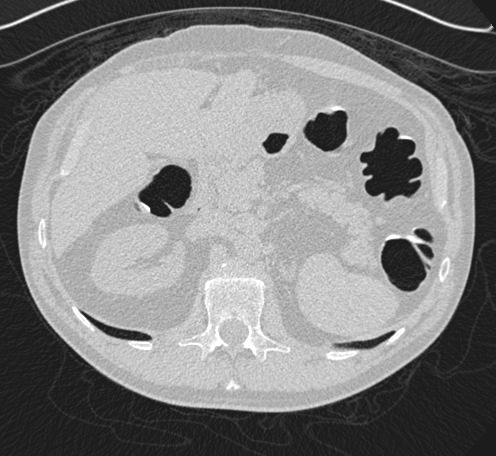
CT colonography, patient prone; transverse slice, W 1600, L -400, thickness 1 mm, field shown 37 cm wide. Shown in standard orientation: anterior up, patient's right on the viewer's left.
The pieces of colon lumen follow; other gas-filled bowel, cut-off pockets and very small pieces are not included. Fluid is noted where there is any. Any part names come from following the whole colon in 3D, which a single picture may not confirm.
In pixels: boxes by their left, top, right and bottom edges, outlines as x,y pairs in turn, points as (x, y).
The slice lies about 10 cm above the iliac crests. 6 separate pieces of colon lumen.
| Part | Side | Place | Width | Content |
| --- | --- | --- | --- | --- |
| hepatic flexure | on the patient's right | outline (169,165,186,171,190,180,190,190,183,204,179,207,174,207,162,199,170,211,167,215,162,216,151,212,151,208,140,199,139,195,153,181,154,177) | 2.6 cm | gas-filled; some tagged residue lies along the wall |
| transverse colon | on the patient's left | (l=304, t=105, r=346, b=150) | 2.6 cm | 10% of it is fluid, tagged (230 HU), up to 8 mm deep, fluid at (l=323, t=105, r=342, b=114) |
| transverse colon near the left colic (splenic) flexure | on the patient's left | outline (388,128,396,130,398,140,410,140,414,143,413,152,407,159,417,159,421,171,407,181,419,181,414,192,409,195,400,193,385,199,384,191,375,195,367,191,365,184,373,175,363,173,368,163,360,158,362,153,371,152,375,148,378,133,382,135) | 3.0 cm | gas-filled; some tagged residue lies along the wall |
| descending colon near the left colic (splenic) flexure | on the patient's left | (l=382, t=239, r=425, b=290) | 2.6 cm | gas-filled; some tagged residue lies along the wall |
| descending colon near the left colic (splenic) flexure | on the patient's left | (l=415, t=229, r=431, b=240) | 0.6 cm | gas |
| descending colon near the left colic (splenic) flexure | on the patient's left | (l=418, t=245, r=432, b=257) | 0.6 cm | gas |